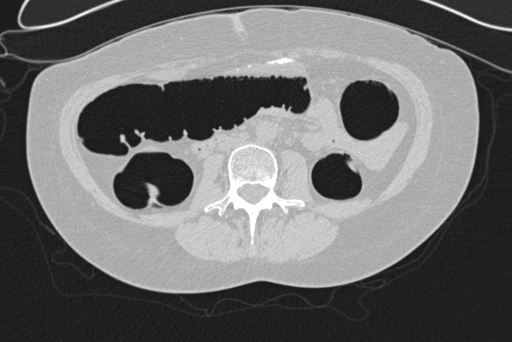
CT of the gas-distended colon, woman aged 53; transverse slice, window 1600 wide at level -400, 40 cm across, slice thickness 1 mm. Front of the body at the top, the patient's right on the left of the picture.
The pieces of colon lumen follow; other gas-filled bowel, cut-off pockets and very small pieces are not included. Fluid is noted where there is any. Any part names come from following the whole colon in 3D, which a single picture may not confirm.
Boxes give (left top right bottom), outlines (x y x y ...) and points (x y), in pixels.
Position: prone (lying on the front), as the fluid layers on the front side.
Height: about 4 cm above the iliac crests. The open lumen of the colon shows in 4 places.
1. Transverse colon near the right colic (hepatic) flexure, across the midline: outline (282 59 297 63 300 78 305 79 302 89 307 89 309 101 301 112 292 111 291 105 286 109 284 103 260 106 231 128 213 127 211 135 203 139 189 137 183 128 179 138 169 135 167 140 160 141 146 138 144 130 135 128 133 132 140 140 133 146 124 133 118 136 127 148 124 154 93 151 79 135 78 122 84 108 117 87 156 85 162 92 170 82 210 81 225 72); 4.0 cm wide; about 10% fluid, untagged (20 HU), up to 16 mm deep, fluid at (219 59 301 78).
2. Ascending colon near the right colic (hepatic) flexure, on the patient's right: (114 153 192 208); 2.8 cm wide.
3. Descending colon, on the patient's left: (312 154 361 199); 3.0 cm wide.
4. Transverse colon, on the patient's left: (340 81 398 139); 4.1 cm wide.